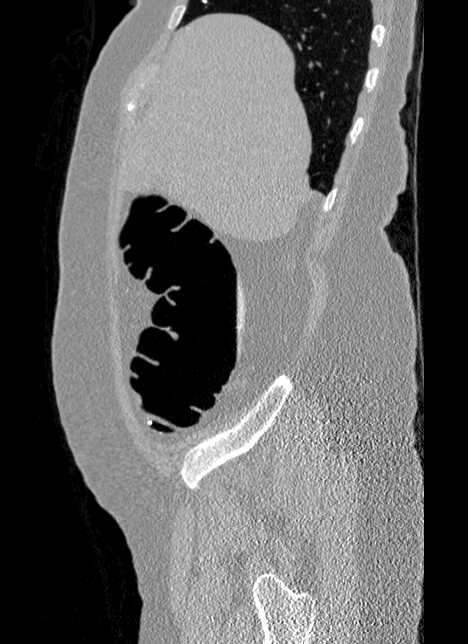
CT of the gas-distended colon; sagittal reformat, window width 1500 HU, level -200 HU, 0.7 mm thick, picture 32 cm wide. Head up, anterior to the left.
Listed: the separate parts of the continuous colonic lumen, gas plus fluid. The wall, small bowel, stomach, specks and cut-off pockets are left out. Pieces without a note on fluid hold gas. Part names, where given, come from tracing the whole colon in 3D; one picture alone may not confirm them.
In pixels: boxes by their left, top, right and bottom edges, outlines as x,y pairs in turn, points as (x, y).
The fluid lies against the posterior wall of the bowel, so the patient is supine.
The plane lies 11 cm right of the midline. Colon lumen: one piece.
Colon at outline (149,196,166,201,156,213,169,206,185,213,170,232,192,219,206,226,212,233,208,243,220,242,242,281,240,354,212,393,209,408,187,406,199,416,186,426,146,410,131,384,131,377,139,377,131,368,134,357,160,364,137,350,145,329,179,339,171,326,153,322,152,311,163,296,176,306,168,293,181,286,153,292,146,284,153,267,136,278,124,257,131,245,120,245,133,201): 4.7 cm wide, a little fluid, tagged bright, near 240 HU, up to 7 mm deep, fluid at (l=235, t=276, r=244, b=357).